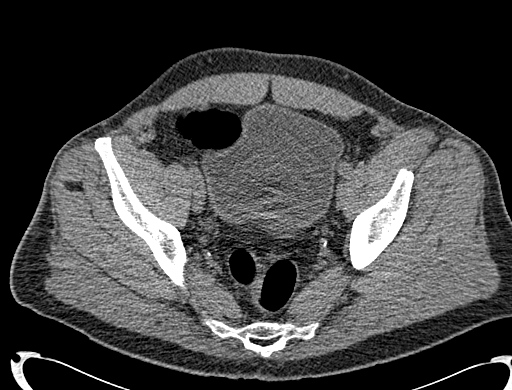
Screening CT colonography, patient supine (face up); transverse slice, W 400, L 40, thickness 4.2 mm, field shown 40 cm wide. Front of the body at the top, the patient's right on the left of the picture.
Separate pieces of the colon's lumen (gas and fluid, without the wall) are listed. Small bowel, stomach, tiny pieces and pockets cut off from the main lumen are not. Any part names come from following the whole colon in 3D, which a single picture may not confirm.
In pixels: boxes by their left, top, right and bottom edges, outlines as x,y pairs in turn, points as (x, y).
The slice lies about 12 cm below the iliac crests. 3 separate pieces of colon lumen.
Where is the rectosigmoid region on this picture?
Near the midline, (l=231, t=252, r=252, b=280), 1.6 cm wide, gas only; near the midline, (l=263, t=263, r=294, b=309), 2.1 cm wide, gas only.
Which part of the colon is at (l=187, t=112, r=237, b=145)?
Cecum, 2.5 cm wide, no fluid.